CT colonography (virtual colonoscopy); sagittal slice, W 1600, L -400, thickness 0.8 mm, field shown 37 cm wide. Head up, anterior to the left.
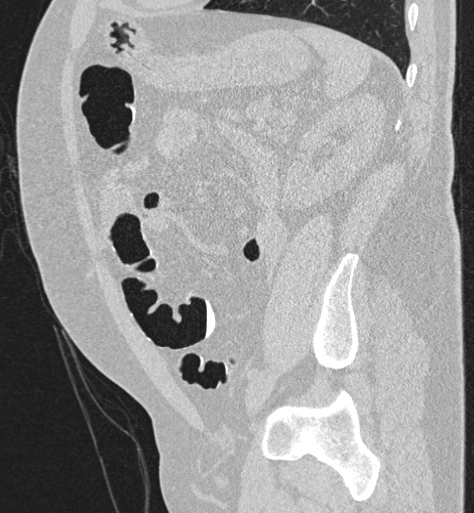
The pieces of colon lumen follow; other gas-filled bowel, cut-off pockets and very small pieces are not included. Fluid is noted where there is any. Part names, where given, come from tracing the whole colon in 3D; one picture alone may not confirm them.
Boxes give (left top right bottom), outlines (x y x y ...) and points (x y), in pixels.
The fluid lies against the back wall of the bowel, so the patient is supine (face up).
The plane lies 7 cm left of the midline. 5 separate pieces of colon lumen.
Transverse colon at (80 66 133 147): 3.2 cm wide, gas, with bright residue at its wall. Sigmoid colon at (111 214 148 263): 2.2 cm wide, gas-filled; some tagged residue lies along the wall. Sigmoid colon at outline (130 277 144 285 141 291 152 290 156 293 156 299 146 313 151 314 161 304 166 304 171 308 171 317 177 324 182 321 180 305 189 305 191 298 207 301 213 314 213 327 208 336 176 348 156 344 137 322 126 301 122 283): 2.5 cm wide, fluid fills about 5%, contrast-tagged, about 1240 HU, up to 7 mm deep, fluid at (205 302 213 334). Sigmoid colon at (137 259 154 270): 0.8 cm wide. Sigmoid colon at outline (187 354 195 354 198 356 199 365 197 371 199 373 204 371 208 361 216 362 217 364 220 364 221 362 224 367 224 382 219 379 214 387 205 388 196 381 190 383 186 379 183 379 181 368 183 365 183 358): 1.4 cm wide, gas-filled; some tagged residue lies along the wall.